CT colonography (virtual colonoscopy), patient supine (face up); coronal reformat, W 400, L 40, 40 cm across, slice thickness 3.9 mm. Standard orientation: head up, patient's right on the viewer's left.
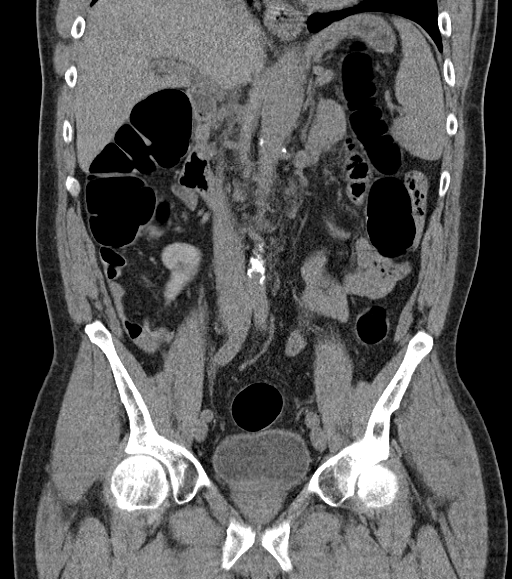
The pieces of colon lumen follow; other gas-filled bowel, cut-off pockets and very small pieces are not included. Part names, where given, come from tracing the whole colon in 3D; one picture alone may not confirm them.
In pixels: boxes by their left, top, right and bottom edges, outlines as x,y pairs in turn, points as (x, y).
9 separate pieces of colon lumen.
1. Ascending colon, on the patient's right: (l=87, t=178, r=153, b=244); 3.6 cm wide; gas only.
2. Ascending colon near the right colic (hepatic) flexure, on the patient's right: outline (109,144,113,144,134,165,129,169,124,170,92,170,91,168,93,163); 1.7 cm wide; gas only.
3. Right colic (hepatic) flexure running into the ascending colon, on the patient's right: outline (166,90,181,92,188,101,189,133,174,139,186,142,186,148,182,155,169,153,176,160,166,166,149,152,146,157,151,166,142,168,117,142,116,136,122,127,127,126,150,150,153,140,134,124,131,115,141,102); 3.8 cm wide; gas-filled, no fluid.
4. Sigmoid colon, near the midline: (l=233, t=384, r=280, b=429); 3.2 cm wide; gas-filled, no fluid.
5. Descending colon running into the left colic (splenic) flexure, on the patient's left: (l=346, t=54, r=371, b=97); 1.5 cm wide; no fluid.
6. Descending colon near the left colic (splenic) flexure, on the patient's left: (l=351, t=100, r=369, b=108); 0.6 cm wide; no fluid.
7. Descending colon, on the patient's left: outline (368,109,377,110,379,116,373,120,376,122,381,121,385,129,372,137,387,136,390,140,381,146,394,146,396,148,398,162,392,170,382,170,374,162,370,150,365,145,367,140,360,137,353,123,352,116,355,113); 1.8 cm wide; no fluid.
8. Sigmoid-descending junction, on the patient's left: (l=358, t=318, r=384, b=341); 1.7 cm wide; gas-filled, no fluid.
9. Descending colon, on the patient's left: (l=368, t=179, r=413, b=254); 3.3 cm wide; no fluid.